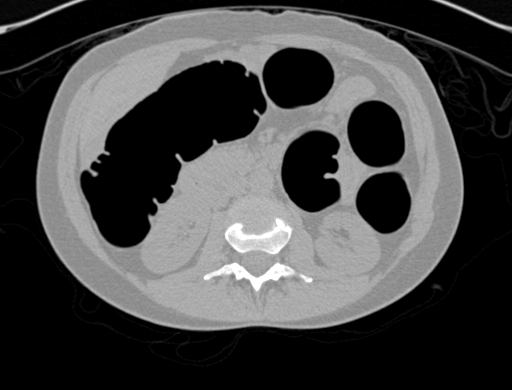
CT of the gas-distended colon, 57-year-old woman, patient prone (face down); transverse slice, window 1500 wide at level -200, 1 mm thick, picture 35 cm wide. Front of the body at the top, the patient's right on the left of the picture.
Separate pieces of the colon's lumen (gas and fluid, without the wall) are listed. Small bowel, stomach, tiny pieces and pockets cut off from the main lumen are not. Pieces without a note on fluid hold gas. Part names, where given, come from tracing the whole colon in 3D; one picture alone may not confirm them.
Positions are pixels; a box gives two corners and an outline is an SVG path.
Level: about 8 cm above the iliac crests. Colon lumen: 5 pieces.
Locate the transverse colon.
Transverse colon running into the right colic (hepatic) flexure, on the patient's right, outline M213 61L237 63L244 68L246 77L250 73L256 76L265 101L264 110L260 113L252 109L258 119L244 136L220 142L213 138L209 147L190 160L176 152L174 157L180 166L174 183L169 185L172 191L163 202L151 198L156 210L146 215L149 228L143 238L128 246L110 242L93 217L81 185L82 173L86 171L92 177L99 174L91 166L93 162H102L100 155H110L105 149L110 130L136 105L174 76Z, 5.2 cm wide; on the patient's left, x1=263 y1=48 x2=333 y2=107, 3.9 cm wide; on the patient's left, x1=348 y1=101 x2=403 y2=166, 3.6 cm wide.
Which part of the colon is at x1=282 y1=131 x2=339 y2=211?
Sigmoid colon, 3.0 cm wide.
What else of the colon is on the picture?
Descending colon, on the patient's left, x1=356 y1=173 x2=409 y2=232, 3.5 cm wide.